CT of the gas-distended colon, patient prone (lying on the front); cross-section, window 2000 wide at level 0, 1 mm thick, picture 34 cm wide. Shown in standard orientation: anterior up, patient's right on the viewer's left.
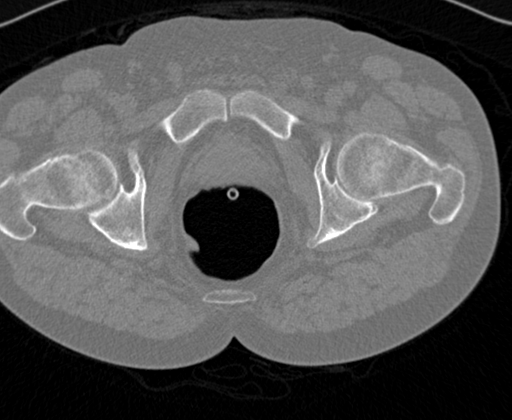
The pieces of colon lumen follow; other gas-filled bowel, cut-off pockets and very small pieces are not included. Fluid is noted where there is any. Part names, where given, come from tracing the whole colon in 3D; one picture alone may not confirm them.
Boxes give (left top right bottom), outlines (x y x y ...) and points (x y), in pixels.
The slice lies about 16 cm below the iliac crests. Colon lumen: one piece.
1. Rectum, near the midline: (183 187 278 279); 4.8 cm wide.